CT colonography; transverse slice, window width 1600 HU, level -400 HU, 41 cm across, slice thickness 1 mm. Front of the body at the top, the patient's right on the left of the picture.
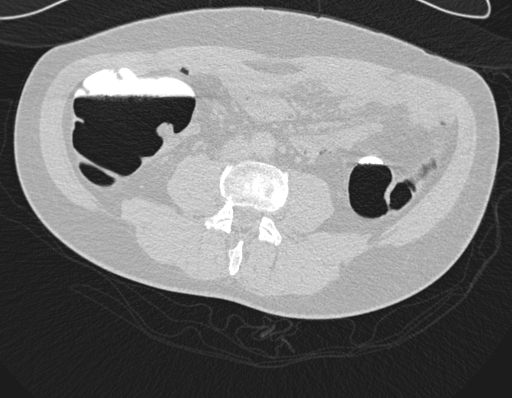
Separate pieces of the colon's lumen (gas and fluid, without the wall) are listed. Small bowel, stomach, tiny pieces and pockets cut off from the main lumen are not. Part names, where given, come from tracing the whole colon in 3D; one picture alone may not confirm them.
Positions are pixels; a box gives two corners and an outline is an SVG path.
Position: prone, as the fluid layers on the front side.
Height: about 1 cm above the top of the iliac crests. The open lumen of the colon shows in 4 places.
1. Stretch from the ascending colon to the cecum, on the patient's right: x1=73 y1=68 x2=194 y2=174; 6.2 cm wide; fluid fills about 30%, contrast-tagged, about 580 HU, up to 26 mm deep, fluid at x1=76 y1=68 x2=192 y2=99.
2. Ascending colon, on the patient's right: outline M81 164L96 168L112 178L113 181L110 184L95 183L83 173L80 168Z; 1.1 cm wide; gas only.
3. Descending colon, on the patient's left: x1=349 y1=157 x2=390 y2=217; 3.0 cm wide; about 5% fluid, tagged bright, near 820 HU, up to 6 mm deep, fluid at x1=360 y1=157 x2=380 y2=164.
4. Descending colon, on the patient's left: outline M407 181L413 186V189L409 185L407 187L409 189L410 197L399 208H392L390 206V195L392 191L397 184L404 182L406 184Z; 1.4 cm wide; filled with gas.